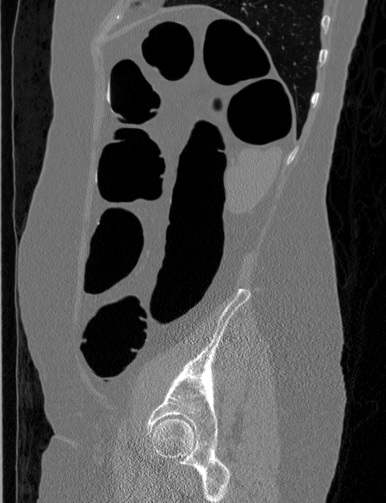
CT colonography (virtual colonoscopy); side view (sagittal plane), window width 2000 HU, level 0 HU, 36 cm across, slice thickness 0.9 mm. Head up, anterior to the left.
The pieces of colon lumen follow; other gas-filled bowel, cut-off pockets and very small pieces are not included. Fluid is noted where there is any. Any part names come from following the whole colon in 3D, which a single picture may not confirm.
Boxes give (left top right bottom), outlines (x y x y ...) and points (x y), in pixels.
Position: prone (lying on the front), as the fluid layers on the anterior side.
The plane lies 9 cm left of the midline. 8 separate pieces of colon lumen.
1. Loop of colon: (81 297 146 376); 4.5 cm wide.
2. Loop of colon: (84 208 142 293); 4.6 cm wide.
3. Loop of colon: (98 128 164 201); 5.5 cm wide; gas, with bright residue at its wall.
4. Loop of colon: (107 59 159 123); 4.0 cm wide; fluid fills about 5%, tagged (360 HU), fluid at (107 85 115 112).
5. Loop of colon: (142 22 193 80); 4.3 cm wide.
6. Loop of colon: outline (202 120 216 127 223 144 223 149 217 151 225 156 222 252 197 303 170 321 161 322 152 315 150 304 166 254 179 159 195 125); 5.3 cm wide.
7. Loop of colon: (204 20 269 84); 5.0 cm wide.
8. Loop of colon: (228 79 291 143); 5.5 cm wide.